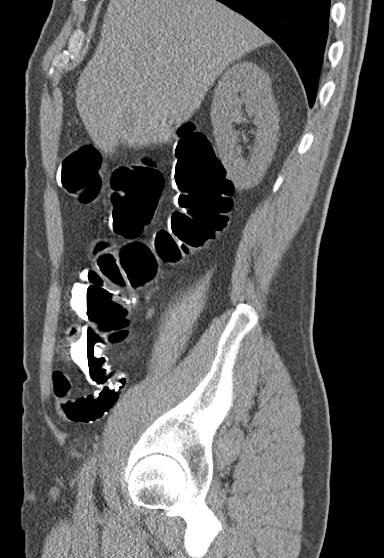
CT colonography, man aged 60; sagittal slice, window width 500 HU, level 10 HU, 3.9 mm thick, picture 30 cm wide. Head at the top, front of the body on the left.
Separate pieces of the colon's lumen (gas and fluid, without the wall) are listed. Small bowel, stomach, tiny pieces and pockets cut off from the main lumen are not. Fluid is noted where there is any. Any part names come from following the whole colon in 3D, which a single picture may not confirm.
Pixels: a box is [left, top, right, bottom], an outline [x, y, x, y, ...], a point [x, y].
Position: prone, as the fluid layers on the front side.
The plane lies 8 cm right of the midline. 8 separate pieces of colon lumen.
Transverse colon at outline [89, 145, 100, 156, 100, 163, 95, 168, 99, 187, 94, 197, 83, 201, 82, 196, 97, 179, 95, 178, 70, 191, 58, 183, 57, 171, 58, 167, 60, 165, 63, 166, 68, 158]: 2.4 cm wide, about 5% fluid, contrast-tagged, about 820 HU, up to 5 mm deep, fluid at [57, 166, 62, 183]. Cecum at outline [75, 285, 88, 285, 108, 292, 109, 300, 124, 311, 124, 314, 118, 319, 124, 321, 125, 325, 106, 330, 101, 328, 104, 323, 102, 320, 82, 317, 71, 304, 72, 290]: 2.5 cm wide, about 30% fluid, tagged (1040 HU), up to 16 mm deep, fluid at [71, 285, 90, 318]. Cecum at [81, 270, 101, 283]: 0.8 cm wide, fluid fills about 45%, tagged (880 HU), up to 7 mm deep, fluid at [81, 270, 89, 280]. Cecum near the ascending colon at outline [107, 256, 110, 256, 114, 260, 114, 263, 123, 283, 119, 283, 112, 280, 107, 274, 102, 271, 99, 265, 99, 261, 102, 257]: 1.1 cm wide. Transverse colon at [111, 167, 163, 237]: 2.8 cm wide, gas-filled; some tagged residue lies along the wall. Upper cecum or lowest ascending colon at [121, 244, 155, 285]: 2.4 cm wide. Ascending colon at [156, 231, 179, 260]: 1.5 cm wide. Ascending colon near the right colic (hepatic) flexure at [171, 133, 232, 245]: 3.9 cm wide, 5% of it is fluid, contrast-tagged, about 760 HU, fluid at [172, 160, 177, 173] and [172, 178, 180, 206].